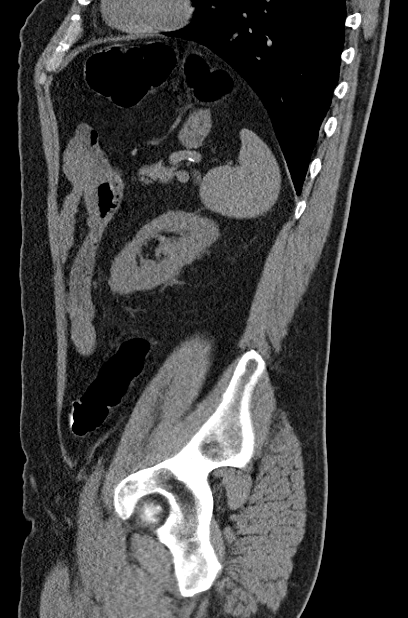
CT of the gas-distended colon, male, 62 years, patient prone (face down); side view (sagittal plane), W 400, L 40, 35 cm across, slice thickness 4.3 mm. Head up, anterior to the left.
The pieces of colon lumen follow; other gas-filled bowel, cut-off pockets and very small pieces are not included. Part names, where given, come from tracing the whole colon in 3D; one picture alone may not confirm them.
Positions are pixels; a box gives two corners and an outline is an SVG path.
The plane lies 8 cm left of the midline. The open lumen of the colon shows in 3 places.
1. Loop of colon: outline M134 341L146 343L137 373L130 377L115 403L104 404L106 413L100 422L92 428L87 425L81 434L75 432V403L79 406L84 404V397L105 366L126 344Z; 2.4 cm wide; filled with gas.
2. Loop of colon: outline M158 44L170 49L174 63L163 79L158 83H150L134 103L122 105L114 100L112 92L103 94L88 80V61L93 57L117 50L125 58L136 48L141 51L140 60L145 62V49Z; 3.6 cm wide; no fluid.
3. Loop of colon: outline M192 59L199 60L209 75H224L228 82V86H225L211 98L199 96L196 92V87L189 79L188 63Z; 2.0 cm wide; filled with gas.